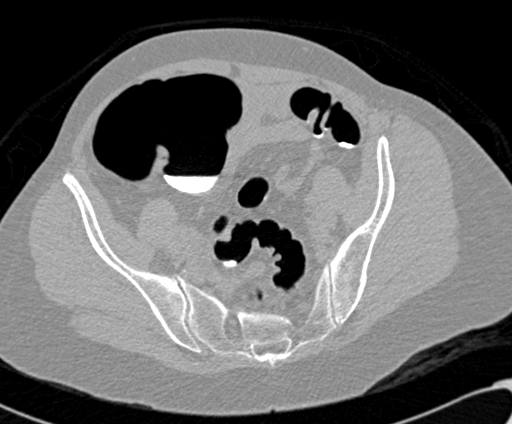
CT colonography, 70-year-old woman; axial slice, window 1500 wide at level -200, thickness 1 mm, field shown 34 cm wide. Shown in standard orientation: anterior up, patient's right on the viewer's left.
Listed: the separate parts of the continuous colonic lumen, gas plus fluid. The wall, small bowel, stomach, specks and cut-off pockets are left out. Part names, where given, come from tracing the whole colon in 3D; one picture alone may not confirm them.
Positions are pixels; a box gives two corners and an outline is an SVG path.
Patient supine (face up): fluid settles along the back wall.
Height: about 8 cm below the top of the iliac crests. 5 separate pieces of colon lumen.
1. Cecum near the ascending colon, on the patient's right: x1=93 y1=74 x2=241 y2=192; 5.1 cm wide; fluid fills about 5%, tagged bright, near 1590 HU, up to 13 mm deep, fluid at x1=164 y1=173 x2=217 y2=192.
2. Sigmoid colon, near the midline: outline M266 220L275 223L281 231L287 230L290 238L297 241L301 247L304 258L302 273L287 288L274 281V276L281 271L276 263L282 259V255L279 252L274 254L276 248L272 245L261 246L256 236L251 238L247 253L239 261L237 259L234 265L221 262L215 252L217 242L228 243L232 239V232L237 224L250 221L258 226Z; 1.6 cm wide; 5% of it is fluid, tagged bright, near 950 HU, up to 5 mm deep, fluid at x1=221 y1=259 x2=236 y2=266.
3. Sigmoid colon, near the midline: x1=238 y1=178 x2=267 y2=206; 1.5 cm wide; no fluid.
4. Sigmoid colon, on the patient's left: outline M302 88H311L323 94L329 95V105L321 115L318 123V127L321 131L319 133L314 132L315 123L320 113V108L318 106L311 108L305 119L298 116L291 107L292 96Z; 1.5 cm wide; gas-filled; some tagged residue lies along the wall.
5. Sigmoid colon, on the patient's left: outline M338 102L341 105V108L350 115L358 128V140L355 143L347 141L344 142L353 146L351 147L341 146L339 143L345 141H338L334 137L332 127L326 126L331 112V107Z; 1.7 cm wide; 5% of it is fluid, tagged bright, near 1900 HU, up to 4 mm deep, fluid at x1=339 y1=142 x2=352 y2=147.